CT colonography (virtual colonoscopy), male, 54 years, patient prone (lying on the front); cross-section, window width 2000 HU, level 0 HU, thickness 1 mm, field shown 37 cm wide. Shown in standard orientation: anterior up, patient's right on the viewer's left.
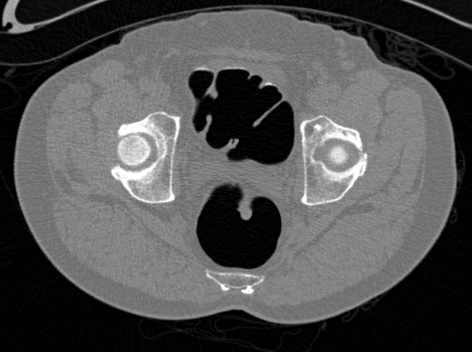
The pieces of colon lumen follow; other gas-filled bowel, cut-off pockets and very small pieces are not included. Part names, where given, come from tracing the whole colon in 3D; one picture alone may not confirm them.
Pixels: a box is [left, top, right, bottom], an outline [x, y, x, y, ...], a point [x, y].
Level: about 12 cm below the top of the iliac crests. 2 separate pieces of colon lumen.
Colon, across the midline, at [189, 64, 293, 163]: 3.6 cm wide, under 5% fluid, tagged bright, near 300 HU, up to 4 mm deep, fluid at [219, 64, 229, 70] and [200, 67, 212, 71]. Colon, near the midline, at [197, 185, 280, 268]: 3.9 cm wide, gas only.
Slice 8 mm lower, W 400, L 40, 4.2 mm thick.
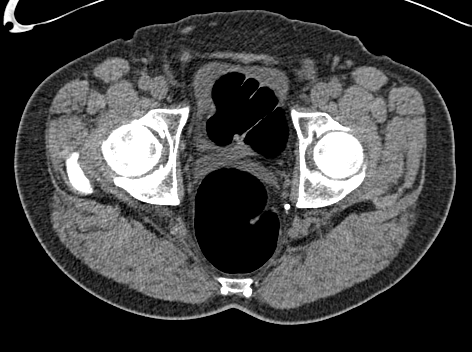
Colon lumen: 3 pieces.
Colon, near the midline, at [195, 171, 277, 271]: 4.3 cm wide, no fluid. Colon, near the midline, at outline [233, 74, 243, 78, 238, 90, 248, 80, 257, 85, 246, 98, 246, 103, 264, 88, 271, 93, 275, 104, 248, 127, 242, 131, 234, 131, 230, 139, 220, 142, 212, 137, 207, 124, 219, 112, 214, 92, 216, 86, 222, 79]: 2.5 cm wide, gas-filled, no fluid. Colon, near the midline, at outline [276, 110, 281, 114, 281, 119, 285, 128, 285, 138, 276, 151, 269, 152, 254, 145, 248, 141, 246, 137, 250, 131]: 2.4 cm wide, gas only.
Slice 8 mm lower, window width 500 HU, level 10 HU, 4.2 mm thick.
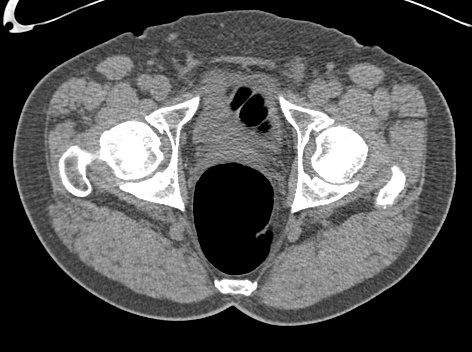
Colon lumen: 3 pieces.
Colon, near the midline, at [194, 165, 272, 273]: 5.7 cm wide, gas-filled, no fluid. Colon, near the midline, at [236, 92, 247, 104]: 0.5 cm wide, no fluid. Colon, near the midline, at outline [253, 98, 257, 98, 261, 103, 260, 106, 253, 113, 256, 114, 261, 110, 263, 111, 263, 117, 258, 121, 249, 122, 253, 115, 251, 114, 249, 116, 244, 117, 241, 112, 247, 102]: 1.0 cm wide, gas-filled, no fluid.